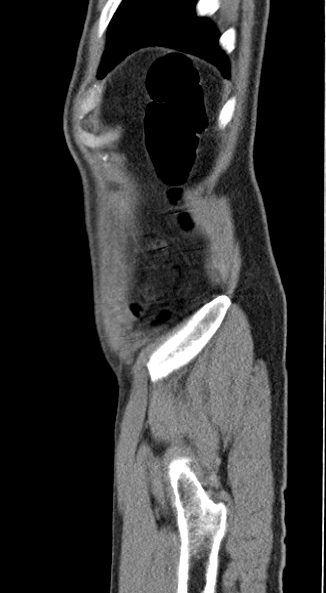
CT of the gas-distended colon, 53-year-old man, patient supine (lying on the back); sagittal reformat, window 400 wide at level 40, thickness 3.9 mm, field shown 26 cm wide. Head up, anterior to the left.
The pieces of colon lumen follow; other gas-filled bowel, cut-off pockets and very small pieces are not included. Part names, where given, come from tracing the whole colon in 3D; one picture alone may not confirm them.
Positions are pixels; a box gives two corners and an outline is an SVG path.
The plane lies 13 cm left of the midline. Colon lumen: one piece.
1. Descending colon running into the left colic (splenic) flexure: x1=146 y1=54 x2=205 y2=179; 3.8 cm wide; filled with gas.